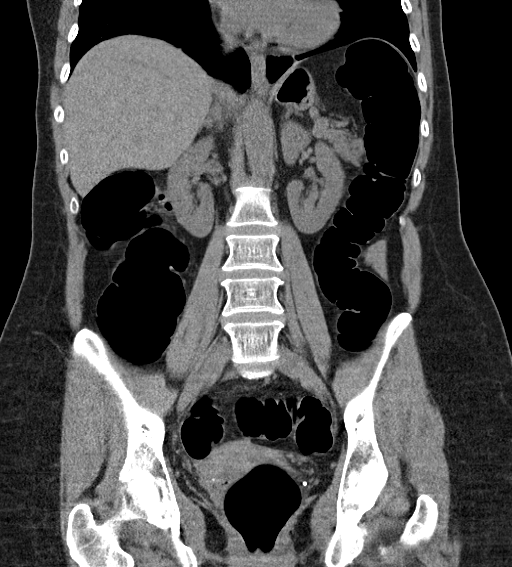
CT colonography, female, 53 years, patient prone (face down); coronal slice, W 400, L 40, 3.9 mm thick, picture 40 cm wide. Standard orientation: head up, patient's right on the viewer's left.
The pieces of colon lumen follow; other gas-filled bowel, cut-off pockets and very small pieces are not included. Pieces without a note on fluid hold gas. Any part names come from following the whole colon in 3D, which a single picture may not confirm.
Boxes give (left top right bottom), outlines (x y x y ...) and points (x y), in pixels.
Colon lumen: 8 pieces.
1. Hepatic flexure, on the patient's right: (82 173 152 241); 3.9 cm wide.
2. Ascending colon near the cecum, on the patient's right: (98 228 185 360); 4.8 cm wide.
3. Sigmoid colon, on the patient's right: outline (199 405 210 409 219 419 217 422 221 428 221 433 218 436 215 437 212 435 209 438 206 453 201 456 195 456 185 446 182 437 182 428 185 422 189 420 197 422 204 417 204 412 194 414 194 409); 2.1 cm wide.
4. Rectum, near the midline: (226 468 298 549); 4.7 cm wide.
5. Sigmoid colon, near the midline: (238 399 290 438); 2.0 cm wide.
6. Sigmoid colon, on the patient's left: (297 397 331 450); 2.2 cm wide.
7. Descending colon near the sigmoid colon, on the patient's left: outline (358 177 373 183 380 178 377 177 389 178 403 188 396 188 402 193 396 208 387 216 379 216 383 221 380 229 370 228 372 234 364 241 346 241 358 249 354 256 344 256 354 262 348 269 371 274 389 294 388 309 369 338 348 348 340 340 350 337 339 330 340 318 346 312 359 315 363 311 339 306 338 298 331 300 321 285 315 259 327 232 338 228 336 216 343 210 355 215 347 204 356 198 350 187); 2.8 cm wide.
8. Descending colon running into the left colic (splenic) flexure, on the patient's left: outline (366 41 383 43 400 57 418 102 416 146 404 177 379 169 378 163 368 158 366 127 373 123 365 117 363 101 375 95 357 97 350 88 359 82 346 77 342 84 337 77 339 69 346 65 348 49); 4.0 cm wide.